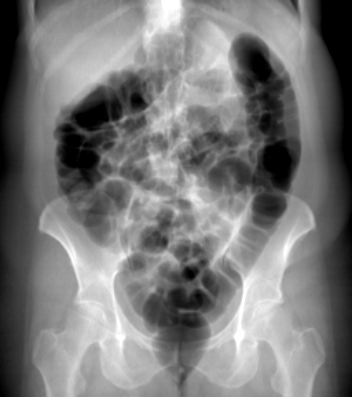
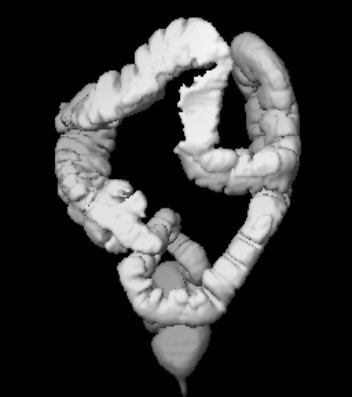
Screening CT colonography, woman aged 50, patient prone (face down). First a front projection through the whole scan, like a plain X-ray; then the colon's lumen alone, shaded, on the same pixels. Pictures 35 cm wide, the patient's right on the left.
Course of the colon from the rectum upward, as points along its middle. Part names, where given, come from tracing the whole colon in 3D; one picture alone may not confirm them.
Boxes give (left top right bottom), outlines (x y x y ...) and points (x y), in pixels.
Rectum: (183 386) to (174 353) to (168 318) to (167 298).
Upper rectum or lowest sigmoid colon: (167 298) to (178 281) to (201 290).
Sigmoid colon: (201 290) to (200 269) to (190 250) to (169 237) to (155 224) to (141 259) to (128 269) to (151 300) to (186 303) to (219 299) to (230 268) to (256 241) to (265 225).
Junction of the sigmoid and descending colon: (265 225) to (271 207) to (274 196) to (275 178).
Descending colon: (275 178) to (268 146) to (266 108) to (253 75) to (251 70).
Splenic flexure: (251 70) to (252 54) to (273 76) to (276 86).
Transverse colon: (276 86) to (283 122) to (286 159) to (266 175) to (228 170) to (197 151) to (205 114) to (218 79) to (207 48) to (178 46) to (152 76) to (123 101) to (96 114).
Right colic (hepatic) flexure: (96 114) to (86 112) to (86 135).
Ascending colon: (86 135) to (83 164) to (84 190) to (96 200).
Upper cecum or lowest ascending colon: (96 200) to (112 225).
Cecum: (112 225) to (146 238).
Centerline length 171 cm. It holds 1,580 mL of gas and 100 mL of fluid. Most fluid lies in the transverse colon (70 mL). The lumen is widest in the descending colon (3.6 cm). The splenic flexure is 13 cm and the hepatic flexure 7 cm above the iliac crests.